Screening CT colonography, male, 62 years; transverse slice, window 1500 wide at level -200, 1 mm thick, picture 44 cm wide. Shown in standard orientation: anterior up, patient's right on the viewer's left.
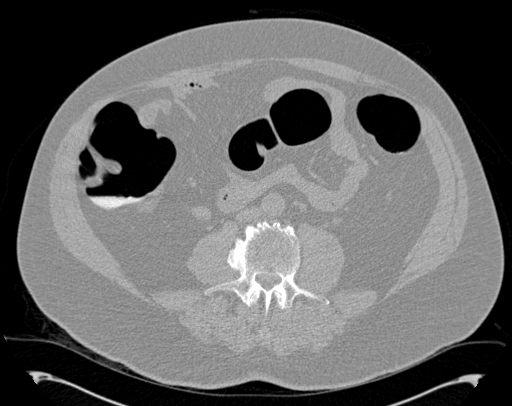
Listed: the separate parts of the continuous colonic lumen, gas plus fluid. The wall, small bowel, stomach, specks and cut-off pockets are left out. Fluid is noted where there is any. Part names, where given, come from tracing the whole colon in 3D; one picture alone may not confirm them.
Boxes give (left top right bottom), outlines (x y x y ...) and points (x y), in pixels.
Position: supine (face up), as the fluid layers on the back side.
Height: about 2 cm above the iliac crests. Colon lumen: 5 pieces.
1. Cecum near the ascending colon, on the patient's right: (80 149 95 177); 1.2 cm wide.
2. Cecum, on the patient's right: outline (113 102 127 105 138 123 152 130 157 139 168 139 175 155 160 181 141 199 107 208 95 203 87 188 98 187 108 174 118 175 122 171 117 160 103 156 90 141 98 113); 4.2 cm wide; 10% of it is fluid, tagged (380 HU), up to 12 mm deep, fluid at (91 195 141 208).
3. Sigmoid colon, near the midline: outline (262 119 268 123 276 143 267 148 256 140 256 151 263 160 254 169 242 169 235 165 230 157 230 142 240 129); 2.4 cm wide.
4. Sigmoid colon, on the patient's left: (270 89 330 144); 4.5 cm wide.
5. Descending colon, on the patient's left: (357 95 419 151); 4.0 cm wide.
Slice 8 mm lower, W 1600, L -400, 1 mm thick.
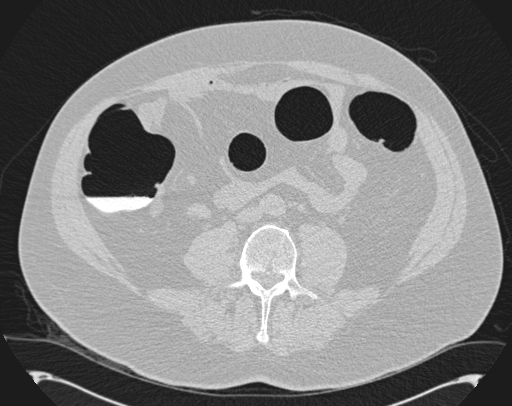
Colon lumen: 4 pieces.
1. Cecum, on the patient's right: (82 104 174 212); 6.1 cm wide; about 10% fluid, contrast-tagged, about 420 HU, up to 15 mm deep, fluid at (86 195 151 212).
2. Sigmoid colon, near the midline: (229 133 265 170); 3.0 cm wide.
3. Sigmoid colon, on the patient's left: (275 87 332 140); 4.5 cm wide.
4. Descending colon near the sigmoid colon, on the patient's left: (349 92 415 150); 3.9 cm wide.
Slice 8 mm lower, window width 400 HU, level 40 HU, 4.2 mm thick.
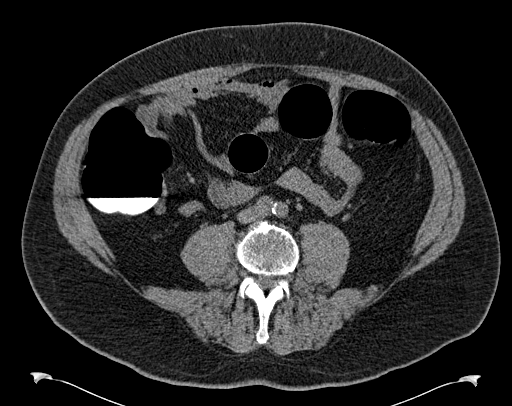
4 separate pieces of colon lumen.
1. Cecum, on the patient's right: (83 109 170 214); 6.2 cm wide; fluid fills about 15%, tagged (420 HU), up to 16 mm deep, fluid at (88 196 157 214).
2. Sigmoid colon, near the midline: (230 135 266 171); 2.9 cm wide.
3. Sigmoid colon, on the patient's left: (280 86 330 137); 4.2 cm wide.
4. Descending colon near the sigmoid colon, on the patient's left: (344 91 409 141); 3.5 cm wide.